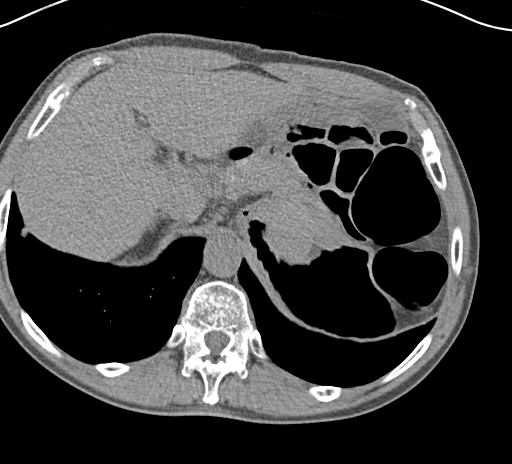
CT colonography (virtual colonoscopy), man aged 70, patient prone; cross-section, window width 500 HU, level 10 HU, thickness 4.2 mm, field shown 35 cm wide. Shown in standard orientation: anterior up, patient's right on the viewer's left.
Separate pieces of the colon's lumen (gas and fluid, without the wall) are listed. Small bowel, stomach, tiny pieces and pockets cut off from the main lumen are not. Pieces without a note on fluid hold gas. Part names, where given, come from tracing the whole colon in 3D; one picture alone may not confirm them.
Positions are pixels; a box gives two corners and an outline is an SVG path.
Level: about 15 cm above the iliac crests. Colon lumen: 2 pieces.
1. Transverse colon near the left colic (splenic) flexure, on the patient's left: x1=353 y1=148 x2=438 y2=243; 4.5 cm wide.
2. Descending colon, on the patient's left: x1=374 y1=248 x2=446 y2=301; 3.2 cm wide.